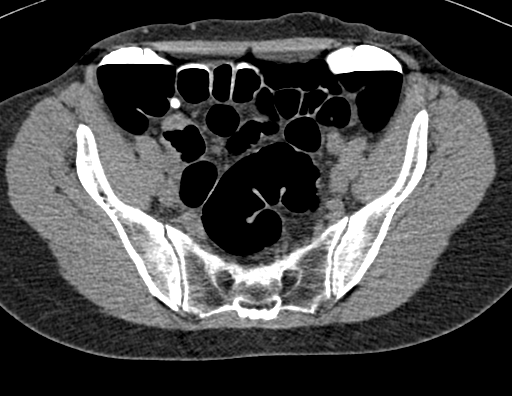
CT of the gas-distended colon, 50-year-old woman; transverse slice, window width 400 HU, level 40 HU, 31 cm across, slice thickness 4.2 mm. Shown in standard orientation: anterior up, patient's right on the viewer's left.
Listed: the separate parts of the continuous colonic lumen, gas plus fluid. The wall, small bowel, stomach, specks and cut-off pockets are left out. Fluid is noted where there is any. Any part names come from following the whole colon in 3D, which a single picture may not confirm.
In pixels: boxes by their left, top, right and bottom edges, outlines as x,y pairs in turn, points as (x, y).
Position: prone (face down), as the fluid layers on the anterior side.
Height: about 7 cm below the top of the iliac crests. 3 separate pieces of colon lumen.
1. Cecum, on the patient's right: (l=98, t=48, r=171, b=131); 3.5 cm wide; 20% of it is fluid, tagged (1640 HU), up to 11 mm deep, fluid at (l=101, t=48, r=169, b=66).
2. Sigmoid colon, near the midline: outline (276,144,287,145,308,158,316,174,313,201,296,210,284,203,289,190,286,185,278,187,276,200,270,202,250,183,249,191,263,205,245,214,242,220,252,226,262,213,269,211,276,215,279,231,274,239,256,249,229,249,208,232,203,220,204,207,233,167); 2.4 cm wide.
3. Sigmoid colon near the descending colon, on the patient's left: outline (359,46,383,50,400,66,400,81,393,105,385,119,373,126,362,118,358,101,370,88,370,82,363,80,352,88,336,72,336,53,346,49,353,51); 2.1 cm wide; fluid fills about 45%, contrast-tagged, about 1160 HU, up to 17 mm deep, fluid at (l=336, t=46, r=400, b=74).